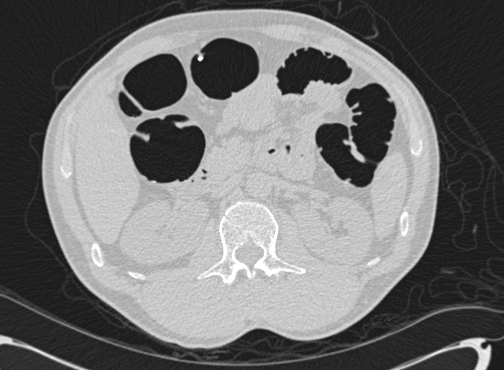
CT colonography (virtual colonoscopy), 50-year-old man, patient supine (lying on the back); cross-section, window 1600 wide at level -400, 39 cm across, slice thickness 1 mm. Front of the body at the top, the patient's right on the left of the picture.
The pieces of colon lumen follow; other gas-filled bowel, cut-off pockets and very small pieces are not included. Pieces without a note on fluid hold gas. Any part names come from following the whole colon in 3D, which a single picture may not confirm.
Positions are pixels; a box gives two corners and an outline is an SVG path.
Height: about 8 cm above the iliac crests. 5 separate pieces of colon lumen.
| Part | Side | Place | Width |
| --- | --- | --- | --- |
| transverse colon | on the patient's right | outline M120 93H123L140 111L138 115H129L124 112L121 108L119 101Z | 1.0 cm |
| transverse colon near the hepatic flexure | on the patient's right | x1=124 y1=54 x2=186 y2=109 | 3.9 cm |
| ascending colon near the hepatic flexure | on the patient's right | x1=130 y1=115 x2=204 y2=182 | 4.0 cm |
| transverse colon | near the midline | x1=191 y1=39 x2=258 y2=98 | 4.0 cm |
| descending colon | on the patient's left | outline M369 84H377L385 90L388 94L385 98L393 103L395 114L389 140L384 142L385 154L375 163L370 181L358 186L350 177L342 179L325 160L316 133L325 124L345 126L347 139L343 138L342 143L349 146L350 154L357 161L365 163L367 159L357 149L351 130L358 124L353 117L362 114L360 110L353 111L360 104L356 101L349 106L346 99L352 89Z | 2.6 cm |
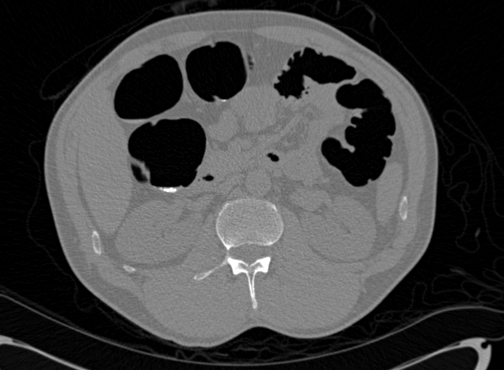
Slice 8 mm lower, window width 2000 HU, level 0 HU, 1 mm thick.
Colon lumen: 5 pieces.
| Part | Side | Place | Width | Content |
| --- | --- | --- | --- | --- |
| transverse colon near the hepatic flexure | on the patient's right | x1=115 y1=55 x2=182 y2=118 | 3.8 cm | gas |
| ascending colon near the hepatic flexure | on the patient's right | x1=128 y1=119 x2=205 y2=192 | 4.6 cm | 5% of it is fluid, contrast-tagged, about 470 HU, up to 6 mm deep, fluid at x1=155 y1=185 x2=185 y2=192 |
| ascending colon | on the patient's right | x1=132 y1=165 x2=145 y2=180 | 0.6 cm | gas |
| transverse colon | on the patient's right | x1=186 y1=42 x2=245 y2=100 | 3.8 cm | gas |
| descending colon | on the patient's left | outline M365 79L375 84L389 102L394 130L386 135L391 145L389 155L382 157L384 164L378 176L369 177L362 185H354L329 162L322 152V144L331 138L350 153L355 151L345 131L349 126H357L351 119H361L367 108L347 107L336 95L340 87L357 85Z | 2.6 cm | gas |
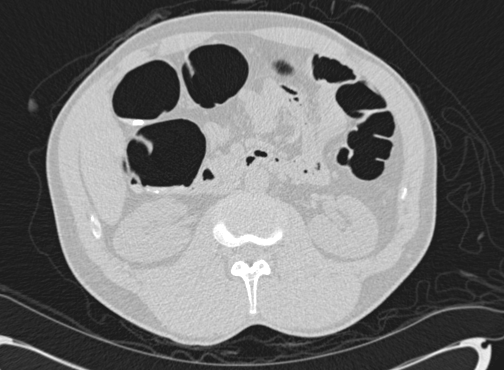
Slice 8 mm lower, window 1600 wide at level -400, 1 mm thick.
Colon lumen: 5 pieces.
| Part | Side | Place | Width | Content |
| --- | --- | --- | --- | --- |
| transverse colon near the hepatic flexure | on the patient's right | x1=113 y1=61 x2=179 y2=123 | 3.9 cm | 5% of it is fluid, contrast-tagged, about 290 HU, up to 5 mm deep, fluid at x1=121 y1=117 x2=148 y2=123 |
| ascending colon | on the patient's right | x1=127 y1=119 x2=205 y2=193 | 4.0 cm | about 10% fluid, not tagged, about 100 HU, up to 8 mm deep, fluid at x1=134 y1=184 x2=187 y2=193 |
| transverse colon | on the patient's right | x1=182 y1=45 x2=247 y2=107 | 4.0 cm | gas |
| descending colon | on the patient's left | outline M357 82H362L372 92L380 96L384 101L385 106L357 109L356 111L361 114L357 117L348 114L336 99V94L341 86L352 85Z | 2.1 cm | gas |
| descending colon | on the patient's left | outline M382 112H389L392 117L394 126L392 133L389 136L373 133L372 136L391 143L389 154L386 158L377 156L374 158L376 161L383 162V168L377 176L371 179L361 178L353 172L348 163L341 164L337 157L340 150L344 148L348 151L346 155L348 161L354 154V149L348 144L349 133L356 132L358 126L371 115Z | 2.0 cm | gas |